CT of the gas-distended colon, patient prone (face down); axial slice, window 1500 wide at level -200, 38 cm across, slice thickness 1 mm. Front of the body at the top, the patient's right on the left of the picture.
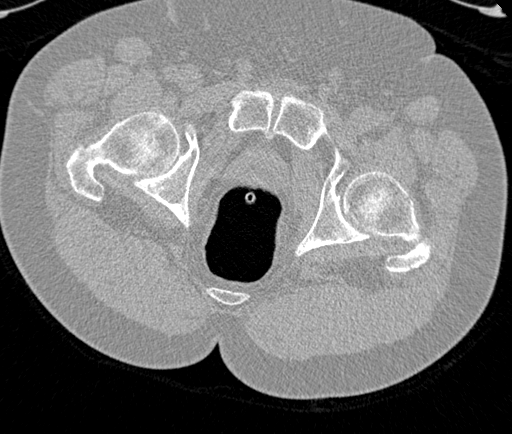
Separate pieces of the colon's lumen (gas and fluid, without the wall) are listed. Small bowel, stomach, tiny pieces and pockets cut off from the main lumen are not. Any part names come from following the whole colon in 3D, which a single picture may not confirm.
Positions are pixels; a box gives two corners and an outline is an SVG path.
Level: about 15 cm below the top of the iliac crests. The open lumen of the colon shows in one place.
1. Rectum, near the midline: x1=205 y1=187 x2=280 y2=281; 4.8 cm wide; gas only.
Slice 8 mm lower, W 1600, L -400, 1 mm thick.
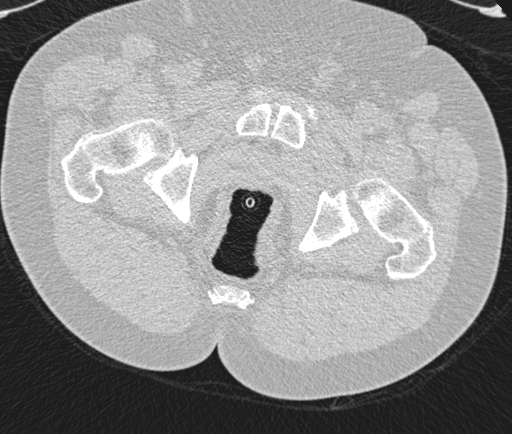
The open lumen of the colon shows in one place.
1. Rectum, near the midline: outline M240 189L251 193L258 191L271 198L269 211L258 228L251 253L252 264L257 270L247 277L216 268L212 259L228 233L227 226L233 215L230 208L233 195Z; 2.5 cm wide; filled with gas.
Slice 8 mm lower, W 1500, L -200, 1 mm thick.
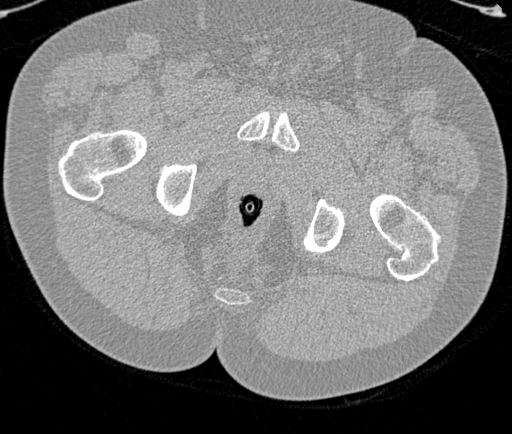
One piece of colon lumen.
1. Rectum, near the midline: outline M248 195H251L257 199V209L260 206V200L261 207L258 211V215L251 223L245 225L240 205L241 206L243 204V200Z; 1.2 cm wide; gas only.